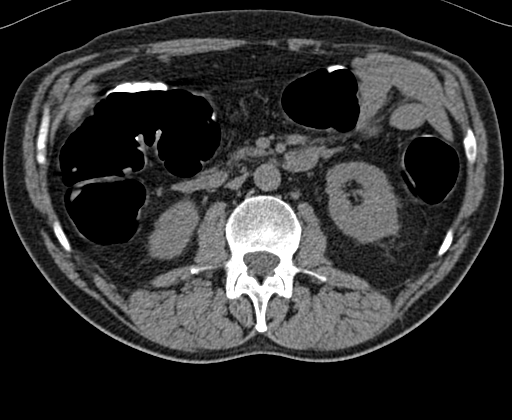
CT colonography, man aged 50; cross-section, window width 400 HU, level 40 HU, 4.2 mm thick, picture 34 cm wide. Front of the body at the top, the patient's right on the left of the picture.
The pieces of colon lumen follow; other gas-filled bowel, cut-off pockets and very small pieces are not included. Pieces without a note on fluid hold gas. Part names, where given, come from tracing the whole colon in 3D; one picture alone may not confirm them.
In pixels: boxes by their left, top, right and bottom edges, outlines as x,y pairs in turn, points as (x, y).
The fluid lies against the anterior wall of the bowel, so the patient is prone (lying on the front).
Level: about 8 cm above the iliac crests. 4 separate pieces of colon lumen.
Transverse colon running into the hepatic flexure, on the patient's right, at outline (139,83,162,84,169,93,180,91,202,99,209,108,202,119,210,126,212,152,197,159,198,170,189,175,177,174,168,168,167,159,160,156,163,130,158,126,150,144,142,131,133,137,132,146,142,158,139,168,127,164,118,169,119,173,67,183,66,178,80,170,76,164,62,168,62,150,69,139,88,120,97,117,100,104,112,104,112,90): 3.6 cm wide, about 5% fluid, tagged (560 HU), up to 7 mm deep, fluid at (l=111, t=83, r=168, b=93). Ascending colon near the hepatic flexure, on the patient's right, at outline (128,181,139,184,144,192,142,202,132,219,121,226,97,233,96,238,86,235,68,208,88,185,106,187): 3.0 cm wide. Transverse colon, on the patient's left, at (l=283, t=70, r=357, b=128): 3.5 cm wide, gas-filled; some tagged residue lies along the wall. Descending colon, on the patient's left, at (l=406, t=138, r=457, b=202): 3.0 cm wide.